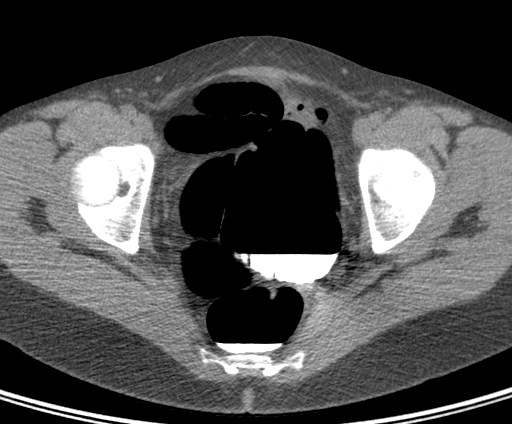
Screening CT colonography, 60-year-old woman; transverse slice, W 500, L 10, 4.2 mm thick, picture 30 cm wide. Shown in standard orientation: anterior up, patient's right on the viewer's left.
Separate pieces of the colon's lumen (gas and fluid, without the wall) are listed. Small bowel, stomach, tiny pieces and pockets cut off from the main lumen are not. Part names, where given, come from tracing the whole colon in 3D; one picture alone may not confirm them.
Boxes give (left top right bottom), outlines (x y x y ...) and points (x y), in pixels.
Position: supine (face up), as the fluid layers on the posterior side.
The slice lies about 12 cm below the top of the iliac crests. The open lumen of the colon shows in 4 places.
Ascending colon, on the patient's right, at outline (228 157 232 158 216 230 209 234 205 231 193 231 185 225 183 218 182 205 186 190 193 177 203 167): 2.3 cm wide, filled with gas. Rectum near the sigmoid colon, near the midline, at (186 247 247 293): 2.4 cm wide, gas-filled, no fluid. Upper rectum or lowest sigmoid colon, near the midline, at (208 291 300 352): 3.4 cm wide, fluid fills about 15%, tagged bright, near 850 HU, up to 8 mm deep, fluid at (217 339 283 352). Ascending colon running into the cecum, near the midline, at (221 123 340 282): 6.1 cm wide, about 20% fluid, tagged bright, near 980 HU, up to 22 mm deep, fluid at (238 245 337 282).